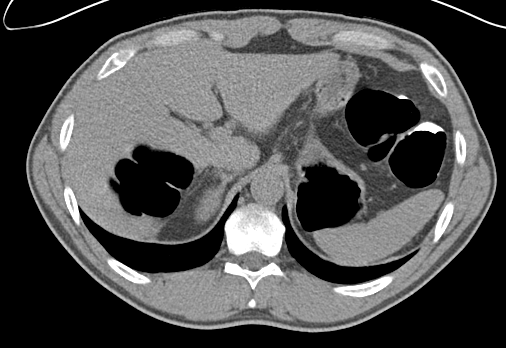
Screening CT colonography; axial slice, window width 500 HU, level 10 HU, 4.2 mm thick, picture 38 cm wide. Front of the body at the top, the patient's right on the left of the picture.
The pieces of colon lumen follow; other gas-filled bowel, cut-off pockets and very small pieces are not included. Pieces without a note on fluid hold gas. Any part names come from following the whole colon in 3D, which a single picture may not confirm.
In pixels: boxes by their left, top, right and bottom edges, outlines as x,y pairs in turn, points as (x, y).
Patient prone: fluid settles along the front wall.
Height: about 18 cm above the iliac crests. The open lumen of the colon shows in 4 places.
1. Right colic (hepatic) flexure, on the patient's right: (l=117, t=153, r=191, b=215); 3.0 cm wide.
2. Left colic (splenic) flexure, on the patient's left: (l=346, t=92, r=417, b=143); 3.0 cm wide; gas, with bright residue at its wall.
3. Left colic (splenic) flexure, on the patient's left: (l=371, t=139, r=393, b=159); 0.9 cm wide.
4. Descending colon near the left colic (splenic) flexure, on the patient's left: (l=391, t=123, r=444, b=186); 3.1 cm wide; fluid fills about 10%, tagged bright, near 920 HU, up to 9 mm deep, fluid at (l=415, t=123, r=442, b=134).